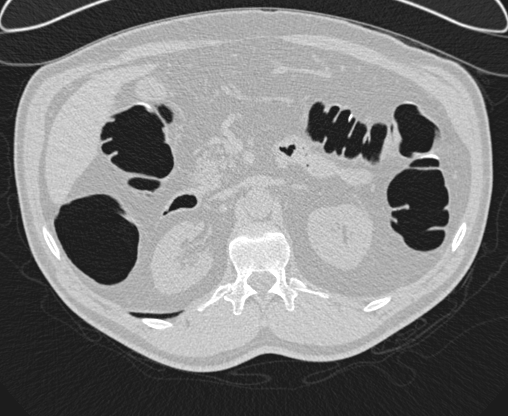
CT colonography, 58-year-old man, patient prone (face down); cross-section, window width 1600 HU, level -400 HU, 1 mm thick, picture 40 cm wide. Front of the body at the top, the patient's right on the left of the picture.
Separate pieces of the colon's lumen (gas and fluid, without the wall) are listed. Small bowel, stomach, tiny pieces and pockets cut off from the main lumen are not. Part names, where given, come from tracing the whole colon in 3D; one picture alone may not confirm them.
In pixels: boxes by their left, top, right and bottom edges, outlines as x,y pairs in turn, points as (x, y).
Level: about 11 cm above the iliac crests. Colon lumen: 8 pieces.
1. Ascending colon near the right colic (hepatic) flexure, on the patient's right: (l=55, t=195, r=138, b=284); 5.2 cm wide; gas only.
2. Transverse colon, on the patient's right: (l=101, t=106, r=173, b=177); 3.9 cm wide; gas, with bright residue at its wall.
3. Transverse colon near the right colic (hepatic) flexure, on the patient's right: (l=129, t=178, r=158, b=189); 0.9 cm wide; filled with gas.
4. Transverse colon, on the patient's right: (l=158, t=106, r=171, b=122); 0.7 cm wide; filled with gas.
5. Transverse colon, on the patient's left: outline (316,103,322,105,322,112,325,114,334,106,338,108,331,120,332,123,336,122,342,111,348,110,347,122,353,118,354,120,346,137,348,139,352,135,358,122,365,127,361,139,363,145,366,141,368,144,371,141,373,126,384,125,385,135,377,159,372,156,368,159,360,151,354,156,346,156,344,145,340,153,335,149,326,151,324,146,328,137,324,135,321,141,315,140,308,131,310,110); 1.8 cm wide; filled with gas.
6. Descending colon near the left colic (splenic) flexure, on the patient's left: (l=387, t=169, r=448, b=250); 3.2 cm wide; filled with gas.
7. Transverse colon near the left colic (splenic) flexure, on the patient's left: (l=395, t=104, r=436, b=156); 2.5 cm wide; gas only.
8. Descending colon running into the left colic (splenic) flexure, on the patient's left: (l=410, t=159, r=438, b=166); 0.6 cm wide; gas-filled; some tagged residue lies along the wall.